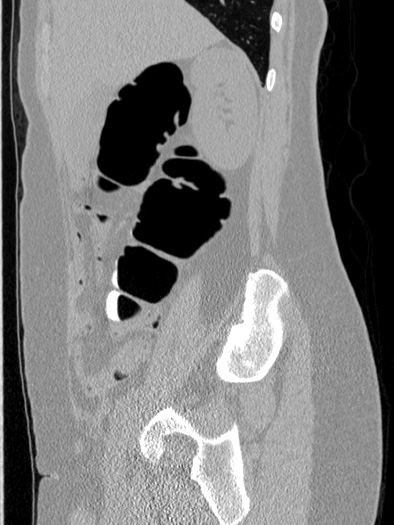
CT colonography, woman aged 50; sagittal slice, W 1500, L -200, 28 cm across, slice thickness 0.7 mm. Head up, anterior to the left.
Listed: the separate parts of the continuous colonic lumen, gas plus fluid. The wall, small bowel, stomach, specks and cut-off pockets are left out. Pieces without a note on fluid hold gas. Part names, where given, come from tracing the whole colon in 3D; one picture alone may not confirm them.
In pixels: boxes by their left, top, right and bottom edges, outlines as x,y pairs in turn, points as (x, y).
Patient prone (lying on the front): fluid settles along the front wall.
The plane lies 6 cm right of the midline. The open lumen of the colon shows in 6 places.
1. Transverse colon running into the right colic (hepatic) flexure: outline (161,63,173,64,181,73,190,98,186,119,179,124,177,109,172,116,175,128,172,133,162,133,165,140,156,143,158,155,145,177,125,185,98,166,108,108,122,98,119,92,125,85,134,87,145,69); 4.1 cm wide.
2. Transverse colon: (l=99, t=178, r=117, b=190); 0.7 cm wide.
3. Cecum: (l=106, t=290, r=138, b=320); 1.7 cm wide; 50% of it is fluid, tagged (900 HU), up to 11 mm deep, fluid at (l=106, t=292, r=120, b=320).
4. Cecum: (l=112, t=246, r=176, b=302); 3.2 cm wide; about 5% fluid, contrast-tagged, about 700 HU, up to 6 mm deep, fluid at (l=112, t=270, r=119, b=287).
5. Cecum near the ascending colon: outline (174,158,194,159,208,165,223,181,224,189,218,197,229,202,226,218,218,220,220,227,182,258,142,242,133,234,141,222,138,214,145,192,154,182,166,179,176,189,182,189,182,184,199,189,193,181,183,176,171,177,163,170,164,163); 4.6 cm wide.
6. Ascending colon near the cecum: (l=175, t=146, r=196, b=155); 0.7 cm wide.